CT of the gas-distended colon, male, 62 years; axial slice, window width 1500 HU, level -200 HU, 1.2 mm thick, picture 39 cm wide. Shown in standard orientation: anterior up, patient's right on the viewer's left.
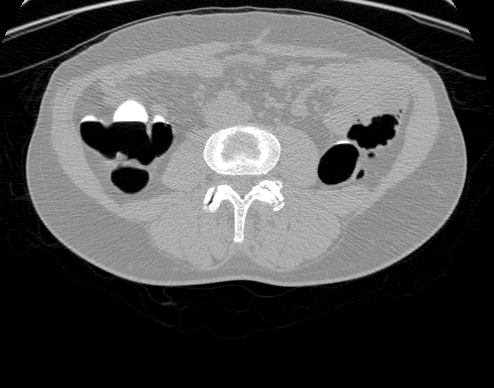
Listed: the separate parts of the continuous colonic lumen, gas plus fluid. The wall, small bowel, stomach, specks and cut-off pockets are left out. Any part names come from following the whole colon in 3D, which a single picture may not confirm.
Pixels: a box is [left, top, right, bottom], an outline [x, y, x, y, ...], a point [x, y].
The fluid lies against the anterior wall of the bowel, so the patient is prone.
Level: about 1 cm above the top of the iliac crests. Colon lumen: 3 pieces.
1. Colonic loop, on the patient's right: outline [128, 99, 135, 100, 144, 109, 147, 120, 142, 128, 150, 142, 155, 116, 159, 115, 166, 121, 163, 123, 165, 127, 170, 126, 168, 147, 145, 164, 136, 157, 129, 158, 120, 150, 109, 157, 89, 145, 81, 134, 82, 119, 88, 116, 99, 119, 106, 129, 113, 126, 116, 111]; 2.6 cm wide; about 25% fluid, tagged bright, near 830 HU, up to 20 mm deep, fluid at [113, 99, 147, 124], [152, 115, 166, 124] and [82, 116, 100, 122].
2. Colonic loop, on the patient's right: [112, 168, 147, 192]; 1.8 cm wide; gas-filled, no fluid.
3. Colonic loop, on the patient's left: [318, 144, 357, 183]; 2.5 cm wide; gas, with bright residue at its wall.